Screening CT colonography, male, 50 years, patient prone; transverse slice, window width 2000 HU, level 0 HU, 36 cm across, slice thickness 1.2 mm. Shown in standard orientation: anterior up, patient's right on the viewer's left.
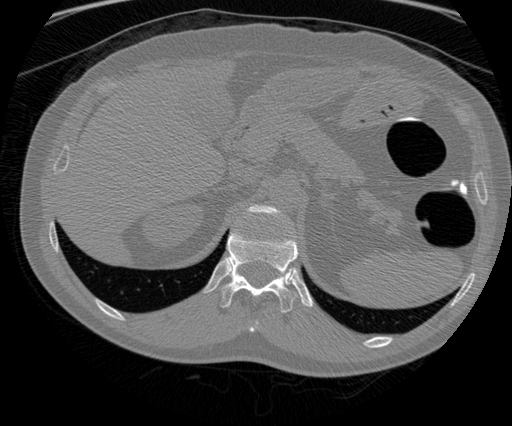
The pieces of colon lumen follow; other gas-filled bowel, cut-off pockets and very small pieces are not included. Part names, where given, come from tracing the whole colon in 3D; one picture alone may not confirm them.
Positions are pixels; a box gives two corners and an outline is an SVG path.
Height: about 14 cm above the iliac crests. Colon lumen: 2 pieces.
| Part | Side | Place | Width | Content |
| --- | --- | --- | --- | --- |
| colonic loop | on the patient's left | x1=387 y1=116 x2=445 y2=176 | 3.5 cm | 5% of it is fluid, tagged bright, near 520 HU, up to 6 mm deep, fluid at x1=395 y1=116 x2=420 y2=123 |
| colonic loop | on the patient's left | x1=416 y1=192 x2=474 y2=246 | 3.0 cm | no fluid |